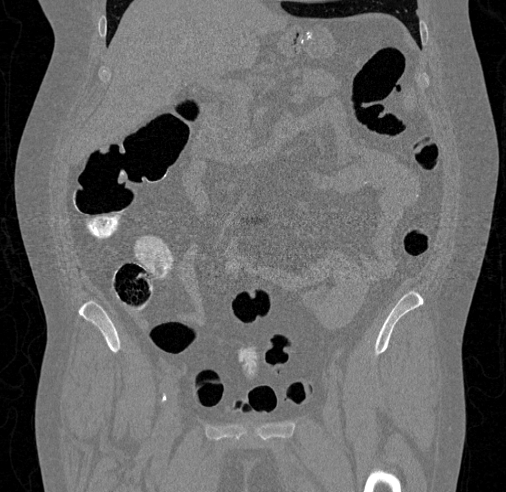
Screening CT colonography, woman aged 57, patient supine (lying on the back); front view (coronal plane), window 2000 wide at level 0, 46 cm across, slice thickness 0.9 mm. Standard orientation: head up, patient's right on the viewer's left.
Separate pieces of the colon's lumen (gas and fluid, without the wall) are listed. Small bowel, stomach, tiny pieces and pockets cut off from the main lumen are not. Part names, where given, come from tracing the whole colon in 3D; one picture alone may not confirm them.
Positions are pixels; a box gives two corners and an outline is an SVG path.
Colon lumen: 10 pieces.
1. Transverse colon running into the hepatic flexure, on the patient's right: outline M166 114L182 121L188 135L162 176L155 180L142 176L141 181H134L121 168L116 182L124 183L123 187L132 193L129 203L120 210L81 211L76 197L84 189L78 179L91 154H105L111 145L125 153L123 142L128 136Z; 4.3 cm wide; gas, with bright residue at its wall.
2. Hepatic flexure, on the patient's right: x1=87 y1=214 x2=118 y2=237; 1.9 cm wide; filled with fluid, tagged bright, near 760 HU.
3. Cecum, on the patient's right: outline M126 264H134L143 269L139 271L134 278H129L128 281L130 284L133 283L132 281L136 286L139 284L136 280L142 279L146 282L147 288H151L150 295L144 302H124L114 294L116 274Z; 1.7 cm wide; 5% of it is fluid, fluid at x1=114 y1=285 x2=119 y2=297.
4. Transverse colon, on the patient's right: x1=177 y1=100 x2=198 y2=119; 1.4 cm wide; gas only.
5. Sigmoid colon, near the midline: x1=232 y1=291 x2=269 y2=321; 2.1 cm wide; gas only.
6. Sigmoid colon, near the midline: x1=266 y1=335 x2=287 y2=364; 1.3 cm wide; gas only.
7. Sigmoid colon, on the patient's left: x1=287 y1=383 x2=304 y2=403; 1.3 cm wide; gas only.
8. Descending colon running into the left colic (splenic) flexure, on the patient's left: outline M388 47L397 50L404 58L403 71L394 83L399 85V91L394 85L383 98L361 102L359 106L365 109L381 105L383 108L378 113V118L390 114L401 121L404 127L394 135L379 132L362 123L357 118L352 98L356 75L377 52Z; 3.2 cm wide; gas only.
9. Sigmoid-descending junction, on the patient's left: x1=404 y1=231 x2=426 y2=255; 1.9 cm wide; gas-filled, no fluid.
10. Descending colon, on the patient's left: x1=416 y1=145 x2=437 y2=168; 1.5 cm wide; filled with gas.